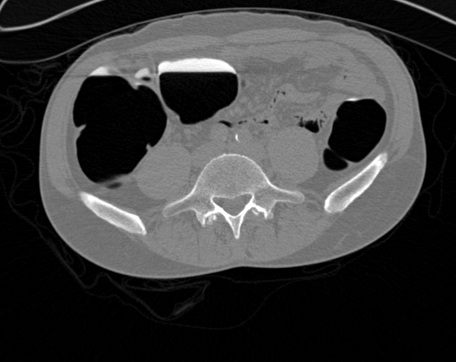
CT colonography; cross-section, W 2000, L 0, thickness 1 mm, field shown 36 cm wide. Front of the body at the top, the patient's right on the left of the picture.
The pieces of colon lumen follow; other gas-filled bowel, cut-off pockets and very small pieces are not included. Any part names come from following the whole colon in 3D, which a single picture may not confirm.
In pixels: boxes by their left, top, right and bottom edges, outlines as x,y pairs in turn, points as (x, y).
Position: prone (face down), as the fluid layers on the front side.
The slice lies about 1 cm below the top of the iliac crests. The open lumen of the colon shows in 2 places.
Transverse colon, upper cecum or lowest ascending colon and cecum, joined on this picture, on the patient's right, at outline (189,58,226,62,236,77,234,98,210,116,185,123,167,105,160,75,143,77,143,86,156,95,165,114,160,137,153,145,145,145,145,153,130,171,98,181,89,178,77,154,77,140,86,124,77,126,73,114,89,73,109,66,138,90,136,74,140,70,158,70,163,61): 5.4 cm wide, about 15% fluid, contrast-tagged, about 900 HU, fluid at outline (189,58,222,60,234,70,234,74,228,72,166,72,160,75,149,76,148,78,143,77,143,85,136,83,136,74,140,70,158,70,160,63,163,61) and (l=88, t=66, r=117, b=77). Descending colon near the sigmoid colon, on the patient's left, at (l=324, t=99, r=385, b=169): 3.7 cm wide, gas-filled; some tagged residue lies along the wall.